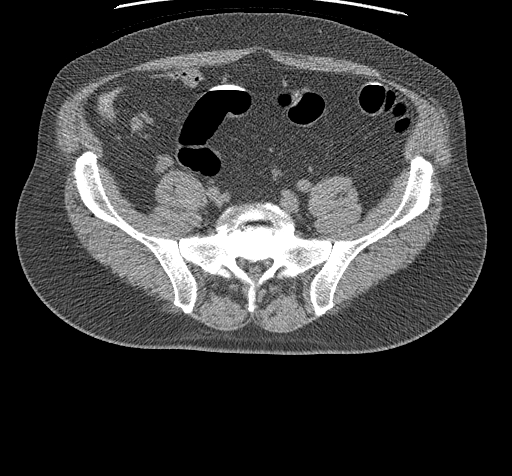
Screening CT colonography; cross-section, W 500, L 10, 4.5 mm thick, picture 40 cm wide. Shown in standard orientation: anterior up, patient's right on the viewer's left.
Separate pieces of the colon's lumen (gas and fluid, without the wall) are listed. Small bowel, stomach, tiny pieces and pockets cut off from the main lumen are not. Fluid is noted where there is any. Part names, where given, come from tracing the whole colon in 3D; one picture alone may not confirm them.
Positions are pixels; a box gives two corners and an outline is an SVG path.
The fluid lies against the front wall of the bowel, so the patient is prone (lying on the front).
The slice lies about 4 cm below the iliac crests. Colon lumen: 5 pieces.
| Part | Side | Place | Width | Content |
| --- | --- | --- | --- | --- |
| sigmoid colon | on the patient's right | x1=179 y1=149 x2=218 y2=173 | 1.5 cm | gas |
| sigmoid colon | on the patient's right | outline M219 86L241 88L248 97L247 106L238 112L227 110L203 142H182L180 139L187 120L196 105L213 88Z | 2.2 cm | 5% of it is fluid, tagged bright, near 840 HU, up to 5 mm deep, fluid at x1=212 y1=86 x2=241 y2=91 |
| sigmoid colon | on the patient's left | x1=290 y1=94 x2=322 y2=122 | 1.6 cm | gas |
| sigmoid colon | on the patient's left | x1=361 y1=86 x2=383 y2=111 | 1.6 cm | gas |
| sigmoid-descending junction | on the patient's left | x1=396 y1=120 x2=407 y2=130 | 0.6 cm | gas |